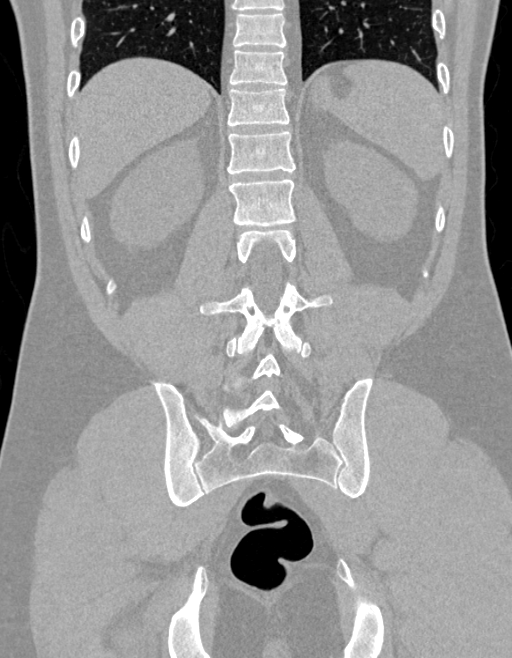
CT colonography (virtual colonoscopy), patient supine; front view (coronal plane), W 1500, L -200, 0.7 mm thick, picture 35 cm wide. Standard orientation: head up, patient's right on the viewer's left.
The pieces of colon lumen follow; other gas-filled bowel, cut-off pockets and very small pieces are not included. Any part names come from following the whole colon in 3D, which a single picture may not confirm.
In pixels: boxes by their left, top, right and bottom edges, outlines as x,y pairs in turn, points as (x, y).
The open lumen of the colon shows in one place.
1. Rectum near the sigmoid colon, near the midline: outline (260,493,264,494,264,509,286,508,303,520,312,541,310,551,300,559,278,557,276,560,285,574,282,581,270,589,241,580,231,567,231,557,248,533,263,528,278,530,289,522,286,518,257,524,244,522,242,511,246,503); 3.1 cm wide; gas only.